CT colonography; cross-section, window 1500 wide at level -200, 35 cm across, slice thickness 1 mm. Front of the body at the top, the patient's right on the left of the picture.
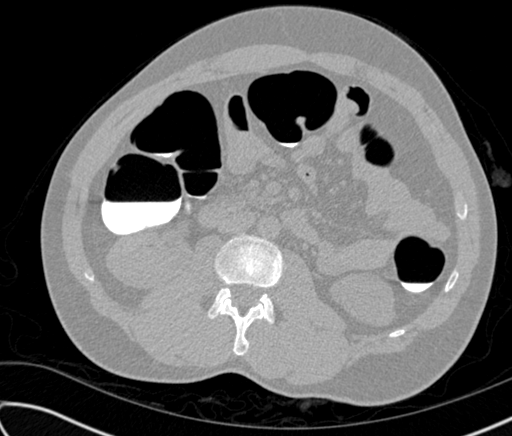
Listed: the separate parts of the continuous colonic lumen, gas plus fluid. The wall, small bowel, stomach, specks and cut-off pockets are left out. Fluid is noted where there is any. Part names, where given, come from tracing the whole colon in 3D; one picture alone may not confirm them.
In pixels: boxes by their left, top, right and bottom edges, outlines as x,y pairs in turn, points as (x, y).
Position: supine (lying on the back), as the fluid layers on the posterior side.
Level: about 7 cm above the iliac crests. 5 separate pieces of colon lumen.
1. Right colic (hepatic) flexure running into the ascending colon, on the patient's right: (l=105, t=154, r=180, b=234); 4.6 cm wide; 40% of it is fluid, tagged (970 HU), up to 27 mm deep, fluid at (l=106, t=196, r=180, b=234).
2. Transverse colon running into the right colic (hepatic) flexure, on the patient's right: outline (182,91,204,97,215,119,220,166,204,171,216,173,216,180,202,197,186,189,183,174,192,171,176,161,184,151,182,148,152,152,131,141,134,129,144,119,169,96); 3.8 cm wide; gas, with bright residue at its wall.
3. Transverse colon, on the patient's left: (l=248, t=71, r=336, b=147); 3.5 cm wide; a little fluid, tagged (770 HU), up to 4 mm deep, fluid at (l=281, t=142, r=297, b=147).
4. Transverse colon, on the patient's left: outline (364,128,368,128,369,131,373,131,375,134,374,137,376,139,379,138,389,145,392,156,387,163,377,164,367,159,366,147,369,142,367,141,363,143,362,141,362,132); 1.7 cm wide.
5. Descending colon, on the patient's left: (l=395, t=237, r=444, b=291); 2.9 cm wide; 10% of it is fluid, tagged bright, near 960 HU, up to 8 mm deep, fluid at (l=402, t=280, r=431, b=291).